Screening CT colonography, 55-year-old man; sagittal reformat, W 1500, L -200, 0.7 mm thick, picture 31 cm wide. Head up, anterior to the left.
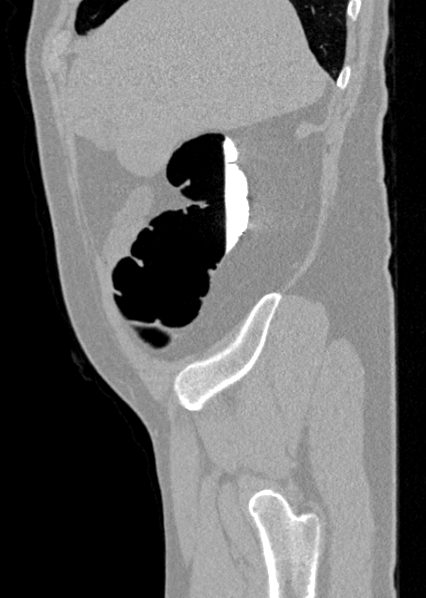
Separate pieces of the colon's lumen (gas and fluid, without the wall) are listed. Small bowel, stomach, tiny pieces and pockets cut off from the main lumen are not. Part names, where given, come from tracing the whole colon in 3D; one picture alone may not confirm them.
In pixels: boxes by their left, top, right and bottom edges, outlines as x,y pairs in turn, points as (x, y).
Patient supine (lying on the back): fluid settles along the posterior wall.
The plane lies 10 cm right of the midline. The open lumen of the colon shows in 2 places.
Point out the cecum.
Stretch from the right colic (hepatic) flexure to the cecum, outline (206,134,228,137,237,151,234,163,242,171,247,187,246,226,215,267,206,269,208,289,198,297,199,309,191,321,170,326,158,317,151,322,128,319,115,300,114,295,122,293,115,289,114,269,125,257,139,267,144,266,143,259,133,255,131,248,144,228,153,230,151,220,168,210,181,209,186,215,192,205,201,209,210,205,206,199,192,199,182,193,191,184,188,177,177,186,167,177,175,151), 4.8 cm wide, 15% of it is fluid, contrast-tagged, about 990 HU, up to 20 mm deep, fluid at (l=221, t=136, r=248, b=253); (l=140, t=329, r=168, b=346), 1.1 cm wide, gas-filled, no fluid.